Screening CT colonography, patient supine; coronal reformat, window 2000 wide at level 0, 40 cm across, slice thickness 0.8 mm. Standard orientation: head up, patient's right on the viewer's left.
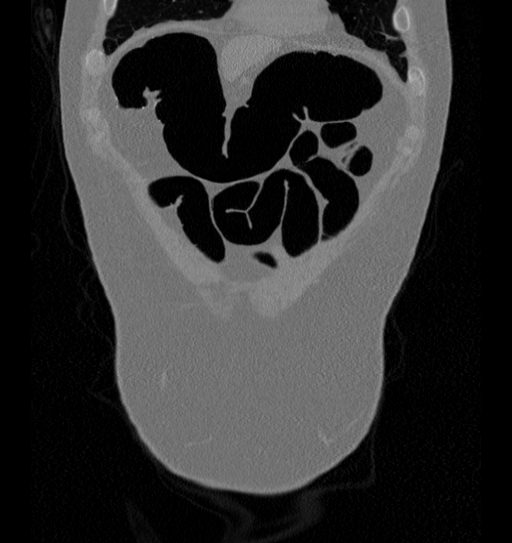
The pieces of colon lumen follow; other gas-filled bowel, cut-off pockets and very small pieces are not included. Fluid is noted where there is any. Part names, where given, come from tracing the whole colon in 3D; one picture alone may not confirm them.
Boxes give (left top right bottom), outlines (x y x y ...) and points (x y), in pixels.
One piece of colon lumen.
| Part | Side | Place | Width |
| --- | --- | --- | --- |
| transverse colon near the left colic (splenic) flexure | across the midline | outline (175 33 202 37 214 51 225 102 221 113 225 119 221 154 226 159 235 112 249 107 247 101 255 80 283 55 315 55 322 51 351 58 375 74 381 95 371 107 345 119 311 119 303 105 303 119 291 113 300 123 297 132 270 168 234 180 210 180 183 167 169 152 163 133 165 124 156 114 162 99 157 97 160 89 150 90 146 85 141 93 145 105 124 107 113 87 113 74 128 52 143 47 151 39) | 5.1 cm |